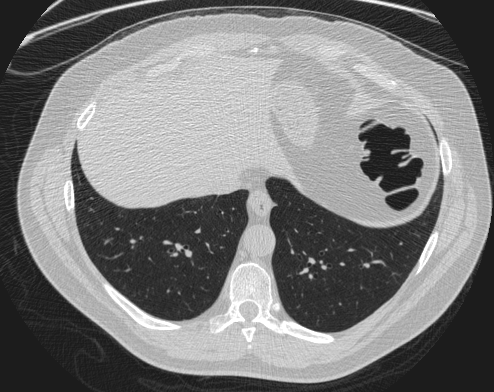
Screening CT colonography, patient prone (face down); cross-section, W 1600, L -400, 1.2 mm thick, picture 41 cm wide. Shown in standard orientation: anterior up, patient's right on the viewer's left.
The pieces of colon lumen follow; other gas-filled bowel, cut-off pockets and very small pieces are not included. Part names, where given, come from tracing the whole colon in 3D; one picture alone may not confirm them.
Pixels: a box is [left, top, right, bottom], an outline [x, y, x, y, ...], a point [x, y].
The slice lies about 22 cm above the iliac crests. Colon lumen: 2 pieces.
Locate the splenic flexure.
On the patient's left, outline [381, 124, 392, 130, 403, 129, 403, 133, 409, 137, 408, 148, 393, 148, 389, 153, 393, 155, 407, 152, 401, 155, 401, 159, 407, 157, 398, 162, 398, 168, 406, 166, 415, 158, 422, 162, 420, 174, 415, 177, 413, 183, 387, 191, 380, 186, 382, 174, 373, 180, 361, 167, 361, 162, 370, 159, 371, 150, 365, 148, 368, 141, 365, 138, 361, 140, 359, 135], 2.3 cm wide, gas only; on the patient's left, outline [413, 189, 417, 191, 415, 198, 401, 209, 396, 209, 386, 202, 386, 198, 388, 196], 1.3 cm wide, no fluid.
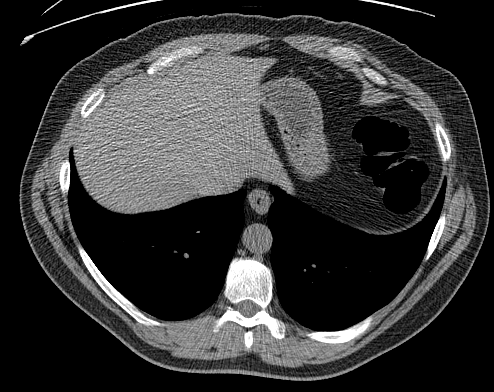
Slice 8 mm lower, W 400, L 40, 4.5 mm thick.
Colon lumen: 3 pieces.
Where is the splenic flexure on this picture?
Splenic flexure running into the transverse colon, on the patient's left, outline [370, 117, 378, 121, 386, 122, 387, 127, 395, 124, 396, 127, 392, 131, 395, 135, 400, 128, 403, 128, 407, 132, 404, 137, 404, 140, 407, 141, 406, 145, 399, 149, 380, 148, 373, 153, 369, 153, 374, 147, 371, 145, 364, 148, 364, 141, 362, 139, 357, 140, 363, 131, 361, 129, 355, 135, 353, 132, 360, 121], 2.1 cm wide, gas-filled, no fluid; on the patient's left, outline [398, 154, 401, 155, 395, 157, 384, 168, 374, 174, 365, 173, 363, 170, 362, 162, 367, 157, 389, 158, 393, 155], 1.4 cm wide, gas-filled, no fluid; on the patient's left, outline [406, 162, 411, 164, 407, 169, 412, 175, 416, 173, 418, 163, 423, 164, 427, 172, 419, 185, 419, 199, 416, 204, 408, 210, 398, 212, 390, 208, 384, 201, 389, 182, 380, 185, 374, 181, 386, 172], 2.7 cm wide, gas-filled, no fluid.
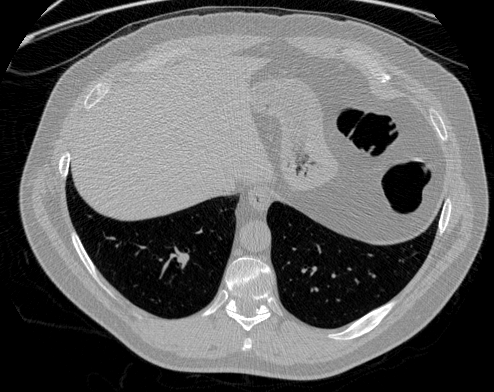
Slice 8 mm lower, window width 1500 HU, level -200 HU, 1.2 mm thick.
2 separate pieces of colon lumen.
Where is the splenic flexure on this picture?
Splenic flexure running into the transverse colon, on the patient's left, outline [348, 110, 361, 111, 360, 119, 369, 113, 389, 117, 390, 120, 387, 123, 390, 126, 394, 124, 394, 127, 388, 131, 388, 134, 390, 136, 396, 132, 396, 136, 378, 154, 371, 154, 376, 147, 374, 144, 370, 145, 367, 150, 362, 146, 358, 147, 350, 138, 356, 129, 356, 123, 346, 135, 338, 128, 338, 117], 2.5 cm wide, gas only; on the patient's left, [382, 162, 430, 212], 3.2 cm wide, gas-filled, no fluid.